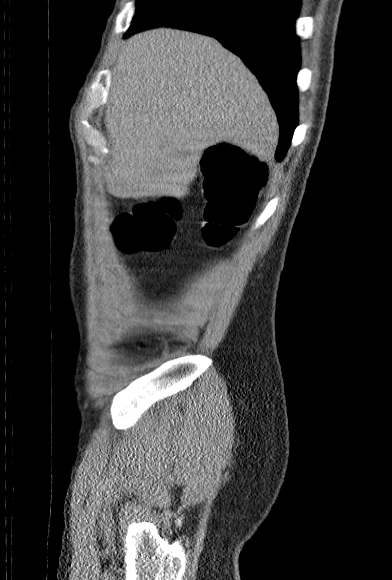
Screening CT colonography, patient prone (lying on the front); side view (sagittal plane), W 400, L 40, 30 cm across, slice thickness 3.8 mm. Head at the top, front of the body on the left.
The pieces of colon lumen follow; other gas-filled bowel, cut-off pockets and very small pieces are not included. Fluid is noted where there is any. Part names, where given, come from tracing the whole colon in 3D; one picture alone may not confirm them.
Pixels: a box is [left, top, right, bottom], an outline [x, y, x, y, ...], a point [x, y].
The plane lies 12 cm right of the midline. The open lumen of the colon shows in 4 places.
| Part | Place | Width |
| --- | --- | --- |
| transverse colon | [114, 208, 173, 249] | 2.8 cm |
| transverse colon near the right colic (hepatic) flexure | [164, 201, 176, 214] | 0.6 cm |
| right colic (hepatic) flexure running into the ascending colon | [202, 146, 263, 223] | 4.0 cm |
| ascending colon | outline [207, 225, 234, 229, 223, 240, 214, 242, 209, 240, 205, 235, 204, 229] | 1.2 cm |